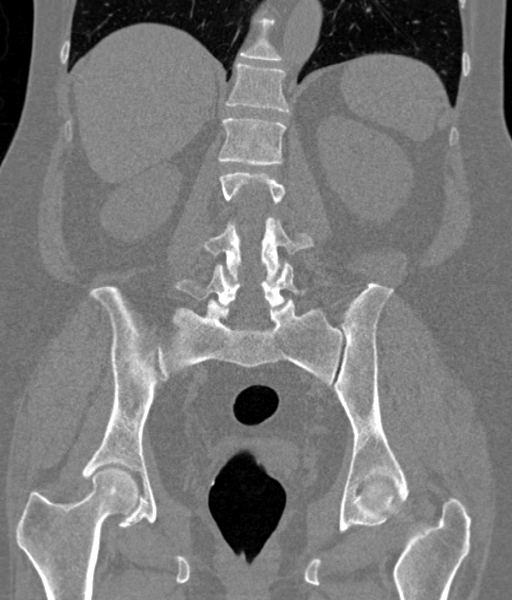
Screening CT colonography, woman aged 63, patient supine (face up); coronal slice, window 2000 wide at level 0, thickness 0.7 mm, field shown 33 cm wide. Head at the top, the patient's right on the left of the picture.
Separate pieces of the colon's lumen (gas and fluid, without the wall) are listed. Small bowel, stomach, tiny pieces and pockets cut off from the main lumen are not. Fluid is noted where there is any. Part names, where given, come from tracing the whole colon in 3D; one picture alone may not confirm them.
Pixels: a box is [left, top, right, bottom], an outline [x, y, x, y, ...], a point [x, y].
Colon lumen: 2 pieces.
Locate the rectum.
Near the midline, outline [240, 454, 250, 455, 285, 494, 275, 528, 250, 561, 242, 547, 236, 552, 224, 538, 209, 507, 209, 494, 217, 476, 228, 461], 4.6 cm wide.
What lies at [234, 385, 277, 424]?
Sigmoid colon, 2.3 cm wide.